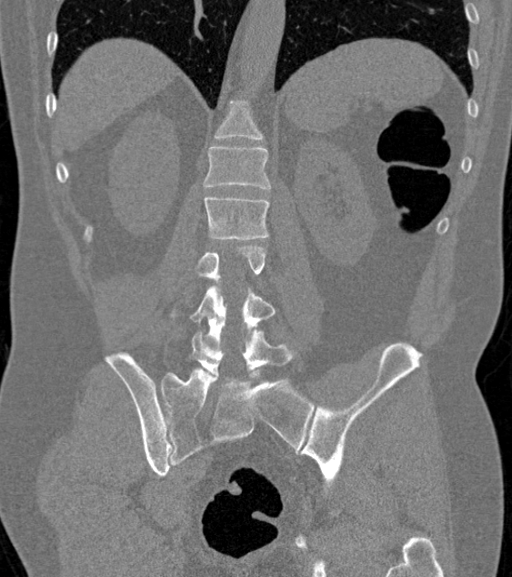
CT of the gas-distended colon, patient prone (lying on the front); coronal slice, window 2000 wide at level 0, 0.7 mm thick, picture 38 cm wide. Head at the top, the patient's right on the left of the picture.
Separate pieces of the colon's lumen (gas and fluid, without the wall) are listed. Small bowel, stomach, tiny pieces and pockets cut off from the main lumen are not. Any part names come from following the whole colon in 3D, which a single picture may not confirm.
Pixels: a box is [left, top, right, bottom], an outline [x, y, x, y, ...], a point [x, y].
The open lumen of the colon shows in 3 places.
Rectum, near the midline, at outline [242, 468, 261, 475, 276, 489, 281, 509, 275, 517, 258, 509, 251, 512, 252, 519, 275, 527, 276, 535, 268, 543, 237, 558, 209, 546, 202, 520, 209, 502, 217, 494, 226, 491, 238, 496, 242, 493, 235, 479, 230, 482, 235, 471]: 3.7 cm wide, gas-filled, no fluid. Descending colon, on the patient's left, at [378, 108, 449, 166]: 3.8 cm wide, gas-filled, no fluid. Descending colon, on the patient's left, at [388, 166, 449, 231]: 3.2 cm wide, gas only.